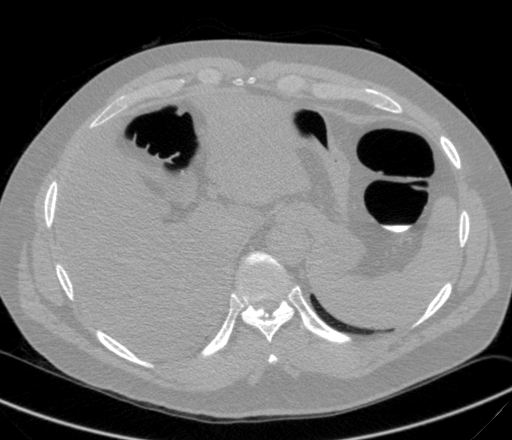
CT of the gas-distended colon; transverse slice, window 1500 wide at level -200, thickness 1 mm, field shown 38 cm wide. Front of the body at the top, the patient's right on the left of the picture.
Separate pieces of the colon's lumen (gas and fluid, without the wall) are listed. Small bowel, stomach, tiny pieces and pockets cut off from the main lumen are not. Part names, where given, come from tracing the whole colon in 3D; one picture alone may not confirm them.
Boxes give (left top right bottom), outlines (x y x y ...) and points (x y), in pixels.
Patient supine (lying on the back): fluid settles along the posterior wall.
Height: about 20 cm above the iliac crests. The open lumen of the colon shows in 3 places.
Transverse colon, on the patient's right, at outline (171 107 175 109 173 113 178 117 185 113 189 115 195 143 186 164 175 167 171 165 176 165 173 159 180 156 179 150 161 157 158 151 153 154 149 151 149 142 144 146 139 145 135 131 131 136 127 133 128 127 138 117): 3.0 cm wide, filled with gas. Splenic flexure, on the patient's left, at (357 129 433 176): 3.2 cm wide, gas-filled, no fluid. Splenic flexure, on the patient's left, at (365 181 426 231): 3.5 cm wide, 10% of it is fluid, contrast-tagged, about 550 HU, up to 7 mm deep, fluid at (381 222 411 231).